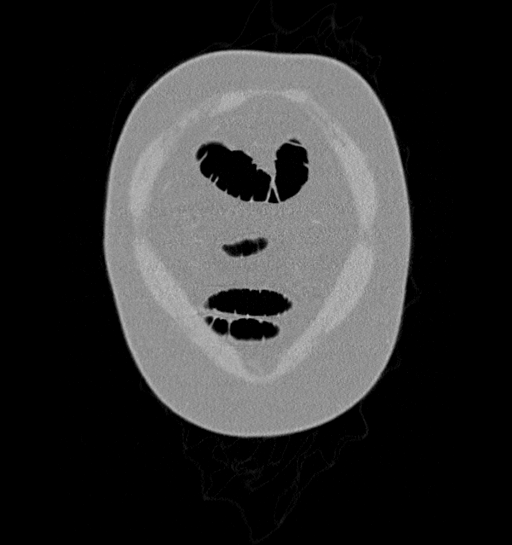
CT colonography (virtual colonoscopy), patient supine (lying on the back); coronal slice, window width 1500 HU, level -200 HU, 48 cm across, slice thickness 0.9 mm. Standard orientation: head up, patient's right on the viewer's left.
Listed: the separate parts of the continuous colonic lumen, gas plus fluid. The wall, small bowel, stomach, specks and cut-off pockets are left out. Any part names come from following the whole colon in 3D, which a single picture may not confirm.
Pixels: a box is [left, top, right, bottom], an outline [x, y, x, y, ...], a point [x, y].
3 separate pieces of colon lumen.
1. Transverse colon, on the patient's right: outline [212, 143, 231, 152, 241, 151, 251, 159, 250, 163, 255, 165, 256, 171, 261, 170, 270, 177, 265, 199, 255, 200, 252, 194, 247, 200, 241, 199, 239, 194, 234, 196, 228, 193, 226, 187, 224, 190, 220, 188, 216, 183, 218, 176, 212, 181, 212, 172, 209, 176, 204, 175, 200, 165, 208, 151, 200, 158, 197, 156, 200, 148]; 3.3 cm wide; no fluid.
2. Transverse colon, near the midline: [269, 189, 277, 202]; 0.6 cm wide; gas only.
3. Transverse colon, on the patient's left: [275, 143, 307, 200]; 2.8 cm wide; filled with gas.